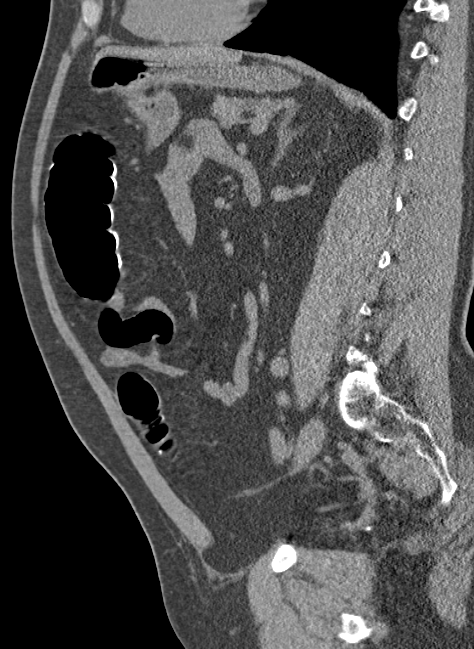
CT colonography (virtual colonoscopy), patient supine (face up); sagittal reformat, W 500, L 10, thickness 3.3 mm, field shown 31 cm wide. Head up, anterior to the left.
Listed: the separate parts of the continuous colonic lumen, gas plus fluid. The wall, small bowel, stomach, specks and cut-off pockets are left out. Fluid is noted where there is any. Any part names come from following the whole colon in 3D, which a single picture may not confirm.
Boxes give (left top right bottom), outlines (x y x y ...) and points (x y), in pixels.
The plane lies 3 cm left of the midline. Colon lumen: 3 pieces.
1. Colonic loop: (46 136 121 297); 3.8 cm wide; gas-filled; some tagged residue lies along the wall.
2. Colonic loop: (119 374 156 416); 2.1 cm wide.
3. Colonic loop: (149 427 165 440); 0.7 cm wide.